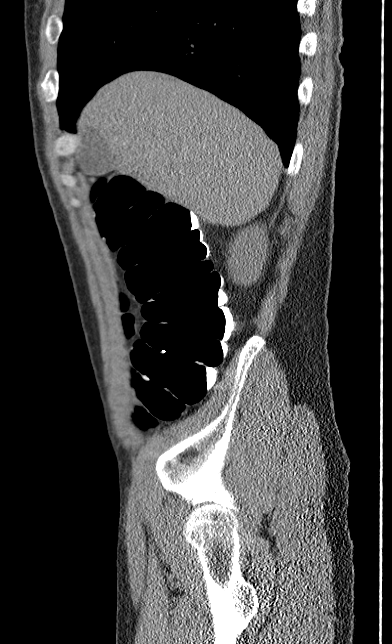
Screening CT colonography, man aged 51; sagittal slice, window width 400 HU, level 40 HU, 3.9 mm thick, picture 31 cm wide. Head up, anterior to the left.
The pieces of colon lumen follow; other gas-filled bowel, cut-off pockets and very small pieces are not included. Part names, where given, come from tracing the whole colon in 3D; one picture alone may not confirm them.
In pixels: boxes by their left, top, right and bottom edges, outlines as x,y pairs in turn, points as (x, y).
Position: supine, as the fluid layers on the back side.
The plane lies 10 cm right of the midline. Colon lumen: 2 pieces.
1. Ascending colon near the cecum: outline (119,177,143,189,124,212,152,192,162,202,145,222,168,204,195,215,197,226,184,233,202,232,209,258,196,261,210,262,207,272,222,277,222,305,232,319,221,359,215,365,190,361,215,371,202,396,188,402,158,386,182,405,171,418,158,417,142,400,136,379,150,383,151,378,133,361,138,342,158,354,167,352,141,334,148,323,170,324,142,312,162,292,138,300,126,272,140,263,123,266,119,254,128,244,112,247,98,221,97,202); 4.8 cm wide; about 5% fluid, tagged bright, near 860 HU, fluid at (l=189, t=212, r=197, b=228), (l=198, t=237, r=209, b=258), (l=216, t=284, r=232, b=353) and (l=204, t=368, r=215, b=388).
2. Cecum: (l=138, t=412, r=151, b=422); 0.6 cm wide; gas-filled, no fluid.